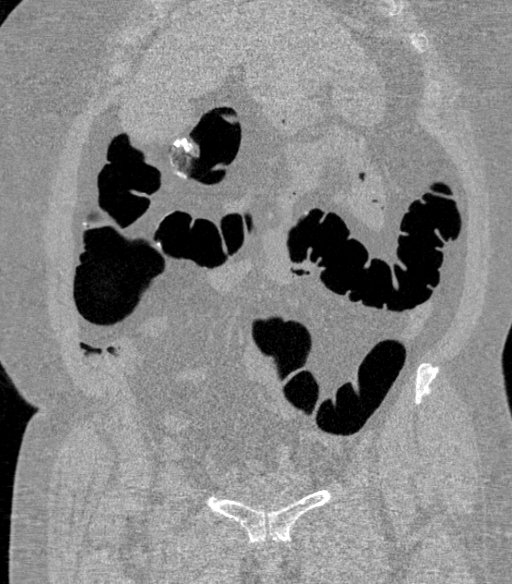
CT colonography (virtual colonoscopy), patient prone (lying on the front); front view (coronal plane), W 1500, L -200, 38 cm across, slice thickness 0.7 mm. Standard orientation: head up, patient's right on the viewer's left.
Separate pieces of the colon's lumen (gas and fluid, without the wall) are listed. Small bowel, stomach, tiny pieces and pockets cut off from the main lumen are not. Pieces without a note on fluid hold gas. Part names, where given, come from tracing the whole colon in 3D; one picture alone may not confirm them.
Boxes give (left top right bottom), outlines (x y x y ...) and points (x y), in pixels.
The open lumen of the colon shows in 11 places.
1. Cecum, on the patient's right: (74 227 163 324); 4.8 cm wide.
2. Transverse colon, on the patient's right: outline (124 134 128 144 142 154 142 161 159 172 159 185 150 193 135 189 127 191 149 202 139 216 122 227 100 206 98 177 104 167 111 164 108 149 113 139); 2.7 cm wide.
3. Transverse colon, on the patient's right: outline (175 211 184 212 190 217 190 229 197 219 207 220 213 224 225 256 220 264 211 267 200 265 191 258 173 256 164 251 162 241 155 239 155 235 162 221); 2.7 cm wide.
4. Transverse colon, on the patient's right: outline (216 108 229 108 234 112 218 114 224 121 239 126 239 143 234 157 227 164 219 161 209 169 211 172 224 171 215 182 200 181 191 177 190 173 176 173 171 155 174 143 184 138 196 154 194 159 198 159 201 155 200 145 190 134 204 115); 2.9 cm wide; gas-filled; some tagged residue lies along the wall.
5. Transverse colon, on the patient's right: (221 215 242 253); 1.5 cm wide.
6. Sigmoid colon, near the midline: outline (276 318 283 323 291 321 303 327 308 334 310 344 308 350 305 351 301 365 283 377 276 360 276 358 277 361 279 360 279 356 262 351 254 338 256 321 266 323); 2.7 cm wide.
7. Transverse colon, near the midline: outline (268 212 274 215 281 215 284 212 287 212 288 214 288 216 285 218 287 225 276 231 281 235 281 237 276 240 262 239 261 234 267 230 267 222 282 222 285 218 283 216 277 215 268 216); 0.9 cm wide; 90% of it is fluid, untagged (0 HU), fluid at (276 212 288 216) and (261 222 287 240).
8. Sigmoid colon, on the patient's left: (284 372 317 412); 2.2 cm wide.
9. Transverse colon, on the patient's left: outline (425 194 452 200 459 229 446 240 433 229 442 243 433 247 442 256 438 281 427 283 428 298 412 307 368 305 351 300 350 289 330 289 321 278 322 257 311 259 311 245 301 260 291 258 291 230 313 209 322 212 320 224 330 212 344 223 346 239 366 251 362 268 372 259 383 261 397 291 395 265 408 268 398 256 400 236 409 235 401 224 414 202 427 203); 2.9 cm wide.
10. Sigmoid colon near the descending colon, on the patient's left: outline (384 341 400 344 404 349 404 359 378 405 353 433 337 434 319 426 317 416 320 406 330 400 334 409 341 387 350 384 353 393 360 396 360 366 375 346); 2.6 cm wide.
11. Transverse colon, on the patient's left: (433 184 450 193); 0.6 cm wide.